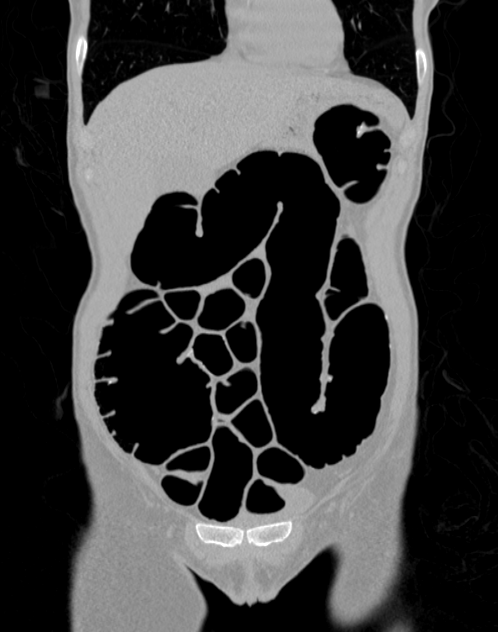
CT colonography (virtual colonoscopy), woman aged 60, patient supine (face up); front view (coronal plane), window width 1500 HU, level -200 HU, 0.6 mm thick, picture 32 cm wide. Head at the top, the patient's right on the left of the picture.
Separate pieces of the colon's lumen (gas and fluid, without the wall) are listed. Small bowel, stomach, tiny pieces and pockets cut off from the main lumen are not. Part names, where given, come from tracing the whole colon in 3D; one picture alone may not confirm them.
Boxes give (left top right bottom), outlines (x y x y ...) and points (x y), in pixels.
3 separate pieces of colon lumen.
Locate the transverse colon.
Across the midline, outline (264 151 312 159 338 200 325 278 314 294 324 330 319 394 311 414 326 409 326 388 334 377 330 347 343 318 372 304 387 327 386 383 373 429 354 452 318 468 278 441 262 392 263 339 256 316 272 276 266 243 283 202 276 202 257 245 208 282 162 288 158 279 154 285 143 282 131 266 136 239 161 196 185 193 196 201 178 206 196 211 194 235 200 238 204 196 211 189 218 194 222 175 229 170 239 175 241 160), 4.1 cm wide, no fluid; left colic (splenic) flexure running into the transverse colon, on the patient's left, (313 105 389 201), 2.9 cm wide, gas-filled, no fluid.
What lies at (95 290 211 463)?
Cecum near the ascending colon, 5.7 cm wide, gas only.